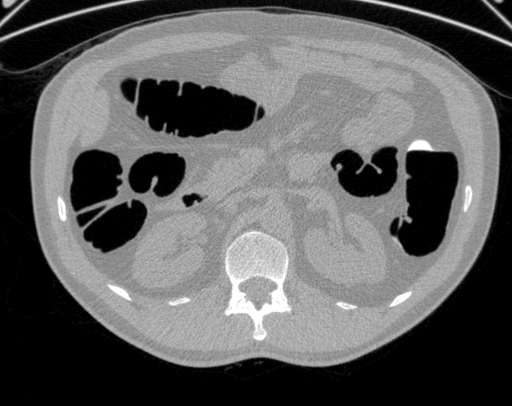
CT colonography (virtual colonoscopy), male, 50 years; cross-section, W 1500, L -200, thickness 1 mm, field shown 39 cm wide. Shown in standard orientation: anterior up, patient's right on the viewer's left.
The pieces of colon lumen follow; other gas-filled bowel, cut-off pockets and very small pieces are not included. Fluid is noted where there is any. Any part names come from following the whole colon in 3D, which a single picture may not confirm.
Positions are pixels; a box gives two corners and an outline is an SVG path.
Position: prone (lying on the front), as the fluid layers on the front side.
The slice lies about 14 cm above the top of the iliac crests. Colon lumen: 6 pieces.
1. Hepatic flexure, on the patient's right: x1=71 y1=150 x2=121 y2=210; 3.2 cm wide.
2. Hepatic flexure running into the ascending colon, on the patient's right: x1=77 y1=207 x2=102 y2=225; 0.7 cm wide.
3. Ascending colon near the hepatic flexure, on the patient's right: outline M133 200L141 203L146 213L139 229L131 238L107 251L94 246L91 240L85 238L84 232L93 222L124 203L129 209L131 208Z; 2.6 cm wide.
4. Transverse colon, on the patient's right: x1=122 y1=80 x2=136 y2=101; 1.0 cm wide.
5. Transverse colon, on the patient's right: x1=137 y1=79 x2=255 y2=136; 3.5 cm wide.
6. Descending colon, on the patient's left: outline M419 140L451 153L456 161L457 178L441 240L433 250L416 255L406 251L398 233L391 232V225L397 218L398 231L404 222L413 221L408 215L407 199V181L412 176L406 165L409 147Z; 3.5 cm wide; about 5% fluid, contrast-tagged, about 630 HU, up to 10 mm deep, fluid at x1=409 y1=140 x2=438 y2=152.